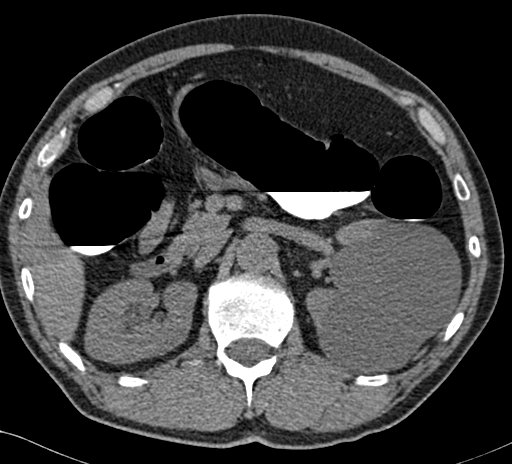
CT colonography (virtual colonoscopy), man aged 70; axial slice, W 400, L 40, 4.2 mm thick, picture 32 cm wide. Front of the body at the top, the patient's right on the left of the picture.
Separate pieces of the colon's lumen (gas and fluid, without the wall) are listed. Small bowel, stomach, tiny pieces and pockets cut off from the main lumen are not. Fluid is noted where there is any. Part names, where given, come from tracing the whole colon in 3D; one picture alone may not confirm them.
In pixels: boxes by their left, top, right and bottom edges, outlines as x,y pairs in turn, points as (x, y).
Position: supine (face up), as the fluid layers on the posterior side.
Height: about 11 cm above the iliac crests. The open lumen of the colon shows in 4 places.
Loop of colon, on the patient's right, at (l=51, t=165, r=160, b=254): 4.7 cm wide, fluid fills about 5%, tagged (710 HU), up to 7 mm deep, fluid at (l=70, t=243, r=112, b=254). Loop of colon, on the patient's right, at (l=80, t=98, r=161, b=168): 3.9 cm wide. Loop of colon, across the midline, at outline (218,82,247,90,280,123,322,144,324,153,332,143,337,146,344,142,366,153,376,169,366,195,327,216,304,217,287,210,268,190,206,152,191,136,182,110,194,91): 4.5 cm wide, fluid fills about 15%, tagged (840 HU), up to 17 mm deep, fluid at (l=269, t=190, r=367, b=217). Loop of colon, on the patient's left, at (l=373, t=157, r=440, b=217): 3.7 cm wide.